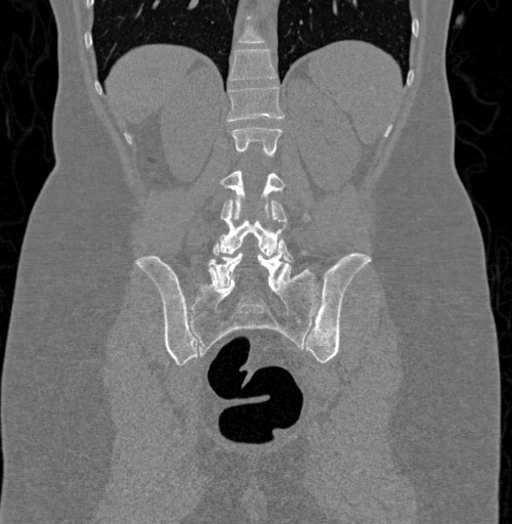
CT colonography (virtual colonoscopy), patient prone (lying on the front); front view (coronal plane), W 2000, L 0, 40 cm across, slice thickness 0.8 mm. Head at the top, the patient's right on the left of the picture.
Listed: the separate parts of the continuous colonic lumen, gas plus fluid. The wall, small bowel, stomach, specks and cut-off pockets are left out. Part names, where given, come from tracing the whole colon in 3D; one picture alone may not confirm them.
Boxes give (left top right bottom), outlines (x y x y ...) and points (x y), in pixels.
One piece of colon lumen.
1. Rectum near the sigmoid colon, across the midline: outline (237 338 245 338 249 345 247 357 238 368 240 373 246 372 241 389 258 369 276 366 286 370 302 397 294 423 274 427 271 439 261 442 226 437 219 418 225 409 264 402 271 396 264 393 225 398 213 389 208 378 210 365 221 349); 3.0 cm wide; gas-filled, no fluid.